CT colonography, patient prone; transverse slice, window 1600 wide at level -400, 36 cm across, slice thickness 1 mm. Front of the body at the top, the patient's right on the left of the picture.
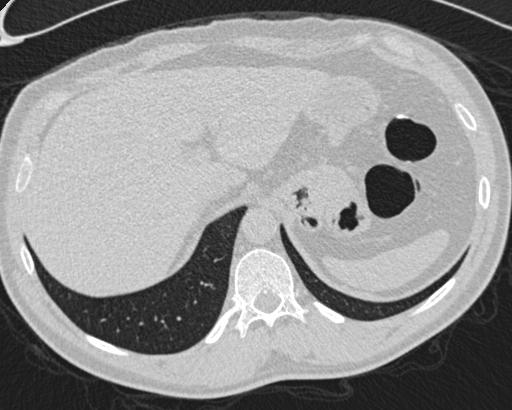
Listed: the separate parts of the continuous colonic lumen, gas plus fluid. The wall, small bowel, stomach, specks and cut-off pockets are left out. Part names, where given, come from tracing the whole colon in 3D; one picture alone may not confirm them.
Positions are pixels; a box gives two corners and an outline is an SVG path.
Level: about 18 cm above the iliac crests. Colon lumen: 2 pieces.
| Part | Side | Place | Width | Content |
| --- | --- | --- | --- | --- |
| descending colon near the splenic flexure | on the patient's left | x1=365 y1=165 x2=413 y2=217 | 3.1 cm | gas only |
| transverse colon near the splenic flexure | on the patient's left | x1=386 y1=119 x2=435 y2=160 | 2.6 cm | filled with gas |
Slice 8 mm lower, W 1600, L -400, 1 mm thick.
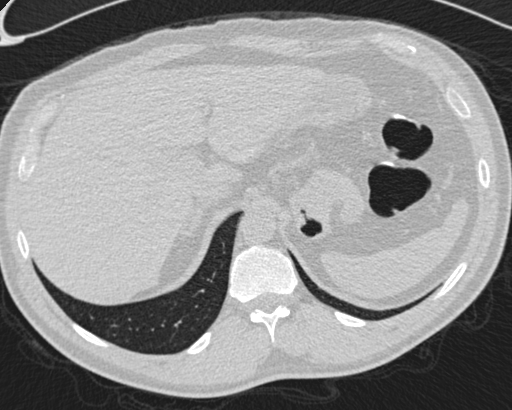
The open lumen of the colon shows in 2 places.
| Part | Side | Place | Width | Content |
| --- | --- | --- | --- | --- |
| descending colon near the splenic flexure | on the patient's left | x1=369 y1=166 x2=429 y2=216 | 2.8 cm | gas only |
| transverse colon near the splenic flexure | on the patient's left | x1=383 y1=120 x2=432 y2=159 | 2.0 cm | no fluid |
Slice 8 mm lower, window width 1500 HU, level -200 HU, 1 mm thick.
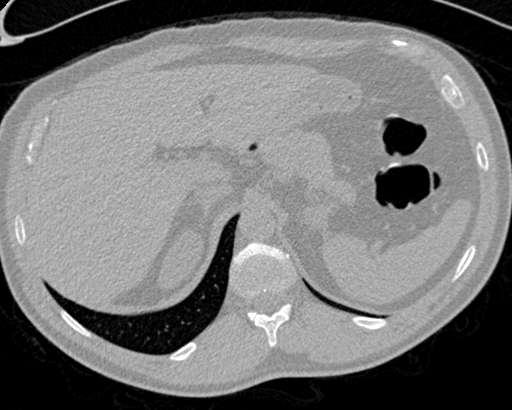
The open lumen of the colon shows in 2 places.
| Part | Side | Place | Width | Content |
| --- | --- | --- | --- | --- |
| descending colon near the splenic flexure | on the patient's left | x1=376 y1=165 x2=429 y2=207 | 2.5 cm | filled with gas |
| transverse colon near the splenic flexure | on the patient's left | x1=383 y1=118 x2=425 y2=154 | 2.2 cm | gas-filled, no fluid |